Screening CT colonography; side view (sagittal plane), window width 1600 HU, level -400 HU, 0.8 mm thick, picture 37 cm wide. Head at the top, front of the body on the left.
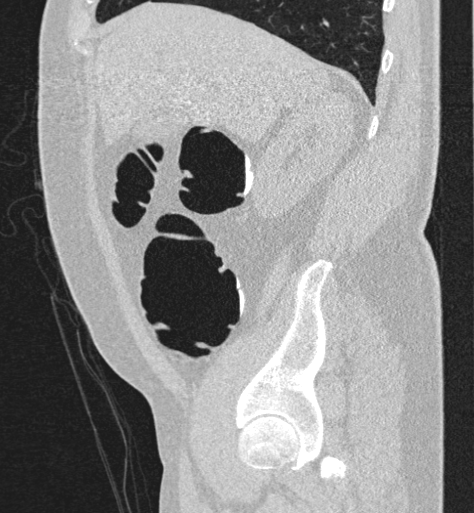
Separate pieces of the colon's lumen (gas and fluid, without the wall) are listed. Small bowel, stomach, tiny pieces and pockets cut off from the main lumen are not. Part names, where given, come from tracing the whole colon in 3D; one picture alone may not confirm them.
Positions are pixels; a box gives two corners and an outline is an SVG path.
Patient supine (face up): fluid settles along the posterior wall.
The plane lies 7 cm right of the midline. 6 separate pieces of colon lumen.
1. Transverse colon: x1=113 y1=154 x2=153 y2=226; 2.5 cm wide; gas only.
2. Transverse colon near the right colic (hepatic) flexure: x1=138 y1=149 x2=155 y2=170; 0.4 cm wide; gas only.
3. Ascending colon: x1=141 y1=237 x2=243 y2=356; 6.1 cm wide; a little fluid, contrast-tagged, about 610 HU, up to 6 mm deep, fluid at x1=236 y1=287 x2=243 y2=311.
4. Transverse colon near the right colic (hepatic) flexure: x1=147 y1=144 x2=162 y2=161; 1.0 cm wide; gas only.
5. Ascending colon: outline M166 214L180 215L191 220L200 229L202 232V236H189L181 232L159 230L156 224L158 220Z; 1.4 cm wide; gas only.
6. Right colic (hepatic) flexure running into the ascending colon: x1=179 y1=127 x2=252 y2=213; 4.3 cm wide; fluid fills about 5%, tagged bright, near 790 HU, up to 8 mm deep, fluid at x1=243 y1=154 x2=252 y2=193.